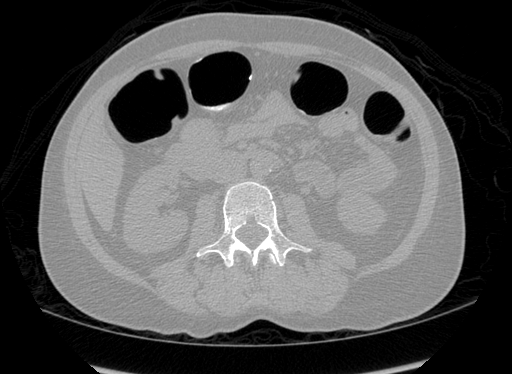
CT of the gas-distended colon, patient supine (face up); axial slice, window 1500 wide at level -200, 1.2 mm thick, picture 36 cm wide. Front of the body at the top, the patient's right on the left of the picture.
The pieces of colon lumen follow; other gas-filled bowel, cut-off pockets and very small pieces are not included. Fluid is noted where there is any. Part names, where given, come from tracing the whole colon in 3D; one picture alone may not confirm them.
Positions are pixels; a box gives two corners and an outline is an SVG path.
Level: about 5 cm above the iliac crests. 4 separate pieces of colon lumen.
1. Ascending colon near the cecum, on the patient's right: x1=109 y1=69 x2=187 y2=141; 4.2 cm wide.
2. Transverse colon near the hepatic flexure, near the midline: x1=189 y1=52 x2=250 y2=110; 3.6 cm wide; about 5% fluid, tagged (350 HU), up to 6 mm deep, fluid at x1=204 y1=102 x2=230 y2=110.
3. Transverse colon, on the patient's left: x1=291 y1=62 x2=347 y2=114; 3.2 cm wide.
4. Descending colon, on the patient's left: x1=364 y1=92 x2=403 y2=133; 2.5 cm wide.